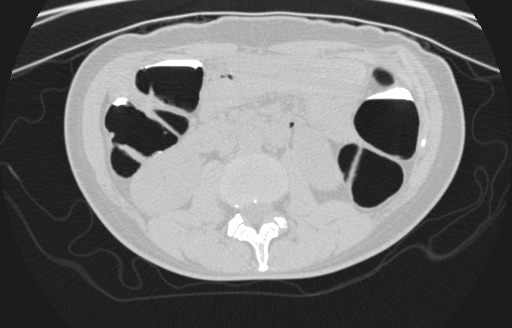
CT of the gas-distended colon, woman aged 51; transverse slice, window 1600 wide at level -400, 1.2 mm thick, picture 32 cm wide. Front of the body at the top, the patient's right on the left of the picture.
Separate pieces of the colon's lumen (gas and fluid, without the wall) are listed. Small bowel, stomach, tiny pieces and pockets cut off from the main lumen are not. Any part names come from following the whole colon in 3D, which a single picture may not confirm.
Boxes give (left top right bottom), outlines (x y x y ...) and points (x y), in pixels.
The fluid lies against the anterior wall of the bowel, so the patient is prone (face down).
The slice lies about 8 cm above the top of the iliac crests. 8 separate pieces of colon lumen.
Hepatic flexure, on the patient's right, at outline (119 99 124 100 126 107 131 106 148 119 158 123 174 135 176 141 148 155 127 143 113 141 115 133 106 126 106 115): 2.2 cm wide, a little fluid, contrast-tagged, about 1770 HU, up to 6 mm deep, fluid at (112 99 125 107). Ascending colon near the hepatic flexure, on the patient's right, at outline (115 147 139 164 135 171 130 175 123 176 114 169 111 156): 1.2 cm wide, filled with gas. Hepatic flexure, on the patient's right, at (136 60 202 109): 2.7 cm wide, about 15% fluid, tagged bright, near 790 HU, up to 7 mm deep, fluid at (140 60 201 70). Hepatic flexure, on the patient's right, at (157 111 187 133): 0.9 cm wide, filled with gas. Descending colon, on the patient's left, at (339 144 356 176): 0.9 cm wide, gas only. Descending colon, on the patient's left, at (352 149 402 206): 2.6 cm wide, gas only. Transverse colon, on the patient's left, at (354 88 418 158): 3.6 cm wide, 10% of it is fluid, tagged bright, near 1340 HU, up to 9 mm deep, fluid at (367 88 412 102). Transverse colon, on the patient's left, at (375 71 391 83): 0.7 cm wide, filled with gas.